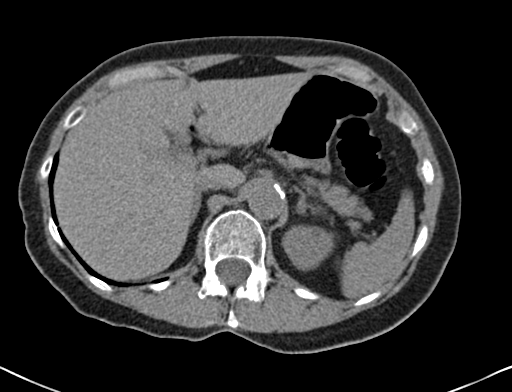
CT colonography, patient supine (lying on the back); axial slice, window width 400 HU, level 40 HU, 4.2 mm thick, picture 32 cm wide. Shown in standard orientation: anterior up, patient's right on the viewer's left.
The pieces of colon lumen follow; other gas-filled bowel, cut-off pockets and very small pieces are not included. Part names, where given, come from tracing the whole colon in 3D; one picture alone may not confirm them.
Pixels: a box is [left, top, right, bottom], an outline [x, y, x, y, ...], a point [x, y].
The slice lies about 12 cm above the iliac crests. One piece of colon lumen.
1. Splenic flexure, on the patient's left: [338, 121, 380, 184]; 2.0 cm wide; no fluid.